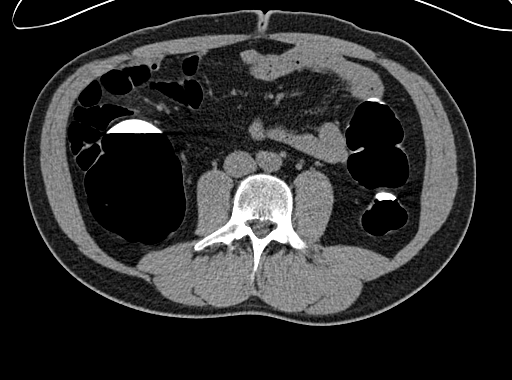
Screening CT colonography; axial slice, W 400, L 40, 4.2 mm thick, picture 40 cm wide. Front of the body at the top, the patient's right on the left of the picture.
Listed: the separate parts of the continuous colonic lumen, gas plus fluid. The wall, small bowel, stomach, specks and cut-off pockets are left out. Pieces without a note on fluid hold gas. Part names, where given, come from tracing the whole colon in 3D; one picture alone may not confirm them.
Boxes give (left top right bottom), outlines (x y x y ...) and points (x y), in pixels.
Patient prone: fluid settles along the anterior wall.
Level: about 4 cm above the top of the iliac crests. Colon lumen: 3 pieces.
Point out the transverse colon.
On the patient's left, (347 99 407 186), 3.4 cm wide, a little fluid, contrast-tagged, about 340 HU, up to 5 mm deep, fluid at (369 99 382 104).
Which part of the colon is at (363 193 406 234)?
Descending colon, 2.2 cm wide, about 10% fluid, contrast-tagged, about 880 HU, up to 8 mm deep, fluid at (378 193 395 202).
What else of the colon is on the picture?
Cecum, on the patient's right, (86 120 184 242), 5.8 cm wide, fluid fills about 5%, tagged bright, near 880 HU, up to 12 mm deep, fluid at (109 120 160 134).